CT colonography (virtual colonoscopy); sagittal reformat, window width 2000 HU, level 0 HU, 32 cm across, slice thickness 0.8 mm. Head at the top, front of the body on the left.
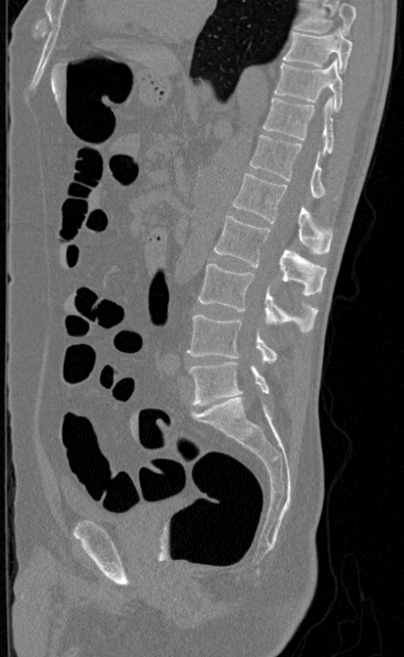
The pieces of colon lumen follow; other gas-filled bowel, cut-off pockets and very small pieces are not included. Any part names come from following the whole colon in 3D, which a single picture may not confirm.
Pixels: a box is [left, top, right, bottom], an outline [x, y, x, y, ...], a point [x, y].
Position: prone (face down), as the fluid layers on the front side.
The plane lies in the midline. 7 separate pieces of colon lumen.
1. Colon: [51, 58, 131, 142]; 3.9 cm wide; 15% of it is fluid, contrast-tagged, about 200 HU, up to 14 mm deep, fluid at [51, 63, 68, 120].
2. Colon: outline [69, 412, 90, 423, 97, 447, 108, 464, 109, 478, 112, 480, 124, 472, 130, 479, 138, 500, 127, 510, 116, 512, 104, 507, 107, 490, 104, 489, 95, 499, 72, 471, 68, 448, 63, 441, 63, 424]; 2.6 cm wide; filled with gas.
3. Colon: [64, 344, 94, 382]; 2.2 cm wide; no fluid.
4. Colon: [130, 409, 169, 447]; 2.1 cm wide; about 20% fluid, about 150 HU, up to 8 mm deep, fluid at [130, 412, 139, 441].
5. Colon: [140, 459, 184, 500]; 2.0 cm wide; no fluid.
6. Rectum: [159, 452, 262, 565]; 4.8 cm wide; 5% of it is fluid, contrast-tagged, about 310 HU, up to 10 mm deep, fluid at [159, 521, 171, 560].
7. Colon: [179, 441, 197, 458]; 1.1 cm wide; filled with gas.